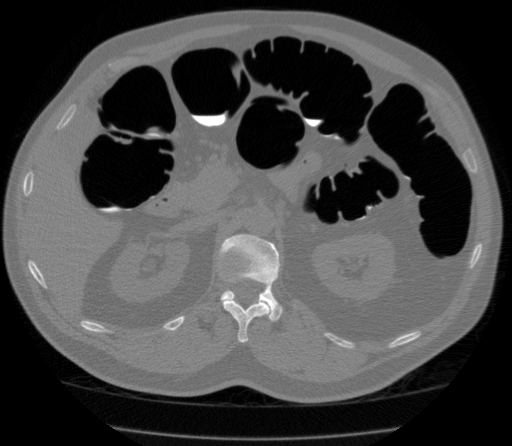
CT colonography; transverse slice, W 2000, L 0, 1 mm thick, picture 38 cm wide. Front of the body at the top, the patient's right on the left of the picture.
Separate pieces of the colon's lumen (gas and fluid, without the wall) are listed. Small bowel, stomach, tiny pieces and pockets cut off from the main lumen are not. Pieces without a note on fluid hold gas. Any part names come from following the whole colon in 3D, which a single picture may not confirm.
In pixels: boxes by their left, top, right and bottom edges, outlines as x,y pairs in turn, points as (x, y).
Patient supine (face up): fluid settles along the posterior wall.
Level: about 12 cm above the iliac crests. The open lumen of the colon shows in 7 places.
1. Right colic (hepatic) flexure running into the ascending colon, on the patient's right: (l=81, t=135, r=172, b=211); 4.9 cm wide; under 5% fluid, contrast-tagged, about 430 HU, up to 6 mm deep, fluid at (l=98, t=204, r=126, b=211).
2. Right colic (hepatic) flexure, on the patient's right: (l=99, t=66, r=175, b=132); 4.2 cm wide.
3. Transverse colon, on the patient's right: (l=172, t=48, r=249, b=125); 4.2 cm wide; 10% of it is fluid, contrast-tagged, about 1240 HU, up to 10 mm deep, fluid at (l=193, t=112, r=224, b=125).
4. Sigmoid colon, near the midline: (l=237, t=97, r=303, b=168); 4.3 cm wide.
5. Transverse colon, on the patient's left: outline (279,37,298,40,300,54,305,42,310,41,323,45,325,53,329,49,341,52,351,59,353,66,362,68,370,83,362,97,369,97,371,105,354,140,348,142,336,131,321,132,323,118,315,125,305,121,300,104,308,90,295,97,291,89,284,92,281,87,276,89,271,82,263,84,251,75,245,64,246,52,250,51,254,59,255,47,263,41,269,41,272,52,274,40); 4.1 cm wide; under 5% fluid, tagged bright, near 1170 HU, up to 7 mm deep, fluid at (l=305, t=117, r=320, b=125).
6. Sigmoid colon, on the patient's left: outline (367,157,393,173,397,181,394,195,387,197,377,189,375,194,380,201,366,204,364,214,347,219,338,209,334,222,323,220,315,210,308,208,313,186,312,193,316,200,320,197,321,182,326,177,334,192,337,188,336,175,340,172,350,178,354,173,361,175,363,171,359,165,368,162,370,159); 2.5 cm wide.
7. Descending colon, on the patient's left: outline (399,84,411,86,422,98,425,112,417,123,428,119,433,126,422,138,432,134,440,137,469,180,468,226,463,244,454,254,437,255,430,250,420,230,425,220,420,201,425,196,416,193,411,186,412,178,369,131,368,121,374,109); 3.8 cm wide.